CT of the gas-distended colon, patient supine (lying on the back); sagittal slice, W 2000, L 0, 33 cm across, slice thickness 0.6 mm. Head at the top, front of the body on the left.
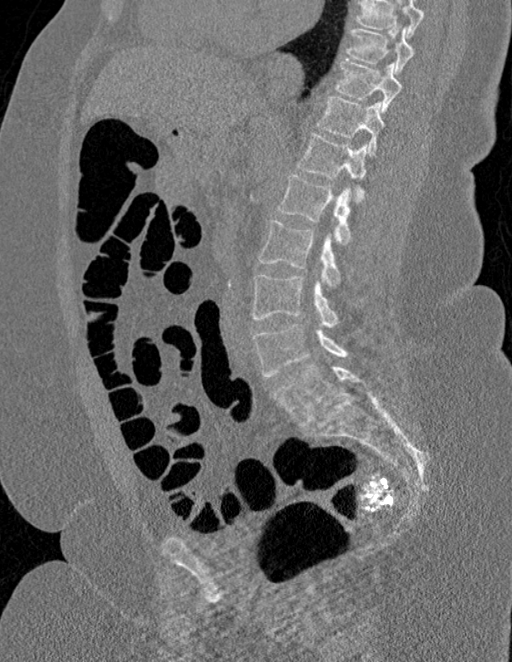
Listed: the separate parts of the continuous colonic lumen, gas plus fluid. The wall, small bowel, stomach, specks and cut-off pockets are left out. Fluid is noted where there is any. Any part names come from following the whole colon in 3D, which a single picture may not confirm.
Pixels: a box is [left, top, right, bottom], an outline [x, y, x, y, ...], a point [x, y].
The plane lies in the midline. The open lumen of the colon shows in 6 places.
1. Loop of colon: outline [104, 119, 124, 123, 137, 136, 151, 142, 157, 159, 146, 169, 136, 161, 124, 163, 135, 175, 134, 185, 103, 235, 88, 241, 81, 239, 77, 231, 78, 212, 87, 211, 78, 206, 84, 175, 80, 158, 90, 128]; 3.1 cm wide.
2. Loop of colon: outline [208, 300, 218, 309, 219, 342, 224, 347, 230, 371, 227, 376, 231, 382, 241, 379, 249, 389, 249, 410, 245, 419, 239, 421, 232, 415, 233, 408, 240, 402, 238, 398, 226, 407, 216, 405, 203, 386, 203, 340, 197, 331, 195, 318, 200, 305]; 1.7 cm wide.
3. Loop of colon: [236, 459, 274, 510]; 2.0 cm wide.
4. Rectum: outline [300, 502, 310, 502, 329, 514, 342, 526, 347, 539, 332, 557, 302, 569, 298, 566, 298, 572, 291, 576, 292, 572, 288, 571, 289, 577, 274, 582, 268, 574, 273, 570, 265, 571, 260, 566, 262, 556, 259, 553, 261, 555, 265, 550, 261, 549, 264, 545, 260, 543, 269, 529, 269, 521, 278, 511, 285, 513, 285, 507]; 3.8 cm wide.
5. Loop of colon: [274, 438, 354, 489]; 2.4 cm wide.
6. Loop of colon: outline [380, 479, 386, 480, 392, 490, 393, 500, 392, 504, 387, 507, 387, 514, 382, 519, 375, 519, 370, 529, 363, 530, 354, 527, 351, 519, 342, 512, 343, 506, 340, 506, 340, 512, 339, 506, 334, 506, 333, 497, 339, 490, 349, 485, 363, 485]; 2.5 cm wide; about 80% fluid, tagged bright, near 530 HU, up to 30 mm deep, fluid at [347, 480, 393, 530].